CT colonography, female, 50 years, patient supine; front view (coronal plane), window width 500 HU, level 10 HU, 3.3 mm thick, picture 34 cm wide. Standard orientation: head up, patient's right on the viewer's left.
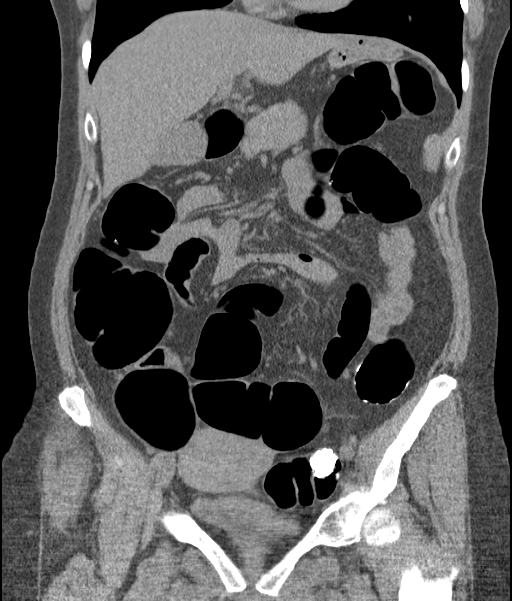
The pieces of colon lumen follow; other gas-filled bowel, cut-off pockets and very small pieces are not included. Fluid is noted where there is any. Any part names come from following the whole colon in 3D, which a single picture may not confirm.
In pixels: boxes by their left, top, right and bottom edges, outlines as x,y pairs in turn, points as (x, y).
13 separate pieces of colon lumen.
1. Ascending colon, on the patient's right: outline (87,249,94,249,105,257,117,261,119,264,103,270,101,274,96,275,93,280,91,278,75,288,76,266,82,253); 1.7 cm wide.
2. Ascending colon near the cecum, on the patient's right: (l=76, t=270, r=170, b=366); 4.5 cm wide.
3. Ascending colon near the hepatic flexure, on the patient's right: (l=103, t=184, r=172, b=248); 3.1 cm wide.
4. Cecum, on the patient's right: (l=117, t=371, r=193, b=447); 4.2 cm wide.
5. Sigmoid colon, near the midline: (l=194, t=314, r=260, b=377); 3.9 cm wide.
6. Sigmoid colon, across the midline: (l=195, t=383, r=320, b=448); 3.5 cm wide.
7. Sigmoid colon, near the midline: outline (295,460,304,460,305,462,307,480,311,491,311,501,305,504,301,501,299,485,292,468,289,477,293,496,292,504,282,506,268,492,265,486,266,478,274,467,280,464,292,467); 1.7 cm wide.
8. Sigmoid colon, on the patient's left: (l=311, t=450, r=339, b=496); 1.8 cm wide; fluid fills about 70%, contrast-tagged, about 1290 HU, fluid at (l=311, t=450, r=338, b=480).
9. Descending colon, on the patient's left: (l=317, t=152, r=334, b=168); 0.9 cm wide.
10. Descending colon running into the left colic (splenic) flexure, on the patient's left: (l=325, t=64, r=398, b=141); 3.3 cm wide.
11. Descending colon, on the patient's left: outline (353,147,367,148,381,155,405,177,407,191,417,196,414,212,394,219,381,219,376,215,374,206,368,211,361,209,352,189,335,186,332,175,338,160); 3.2 cm wide.
12. Junction of the sigmoid and descending colon, on the patient's left: (l=357, t=346, r=411, b=401); 3.0 cm wide.
13. Left colic (splenic) flexure, on the patient's left: (l=396, t=63, r=433, b=109); 1.9 cm wide.